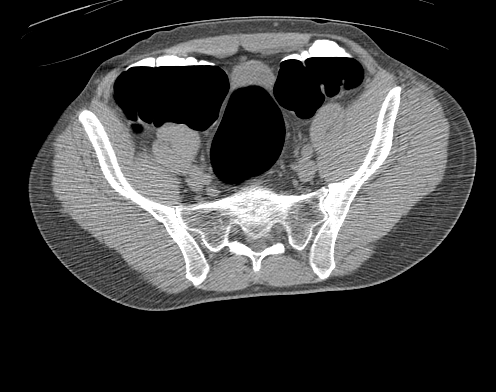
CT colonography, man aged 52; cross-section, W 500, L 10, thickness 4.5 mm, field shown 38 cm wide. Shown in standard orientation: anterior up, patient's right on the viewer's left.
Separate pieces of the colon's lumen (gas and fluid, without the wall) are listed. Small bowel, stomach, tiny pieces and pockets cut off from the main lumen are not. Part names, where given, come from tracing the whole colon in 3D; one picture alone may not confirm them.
Pixels: a box is [left, top, right, bottom], an outline [x, y, x, y, ...], a point [x, y].
The fluid lies against the front wall of the bowel, so the patient is prone (lying on the front).
The slice lies about 6 cm below the iliac crests. 3 separate pieces of colon lumen.
Cecum, on the patient's right, at [115, 57, 228, 129]: 4.9 cm wide, about 10% fluid, tagged (1100 HU), up to 9 mm deep, fluid at [129, 57, 212, 68]. Sigmoid colon near the rectum, near the midline, at [212, 88, 284, 180]: 4.9 cm wide, filled with gas. Sigmoid colon, on the patient's left, at outline [318, 40, 331, 41, 350, 55, 361, 69, 361, 79, 355, 85, 348, 85, 347, 79, 342, 77, 337, 92, 332, 95, 327, 94, 326, 85, 319, 81, 318, 90, 323, 99, 310, 116, 302, 117, 279, 102, 274, 87, 282, 59, 309, 50]: 3.3 cm wide, about 20% fluid, contrast-tagged, about 740 HU, fluid at [282, 40, 351, 62].